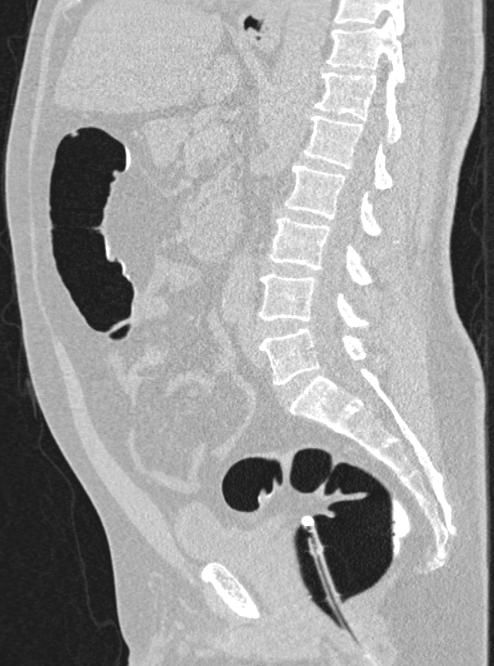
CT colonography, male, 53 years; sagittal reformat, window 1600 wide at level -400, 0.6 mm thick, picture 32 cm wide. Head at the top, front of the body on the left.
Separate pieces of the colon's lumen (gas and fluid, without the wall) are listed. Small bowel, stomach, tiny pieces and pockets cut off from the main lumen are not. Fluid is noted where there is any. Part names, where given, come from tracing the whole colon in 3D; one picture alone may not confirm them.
Pixels: a box is [left, top, right, bottom], an outline [x, y, x, y, ...], a point [x, y].
Patient supine (lying on the back): fluid settles along the posterior wall.
The plane lies in the midline. The open lumen of the colon shows in 5 places.
Transverse colon running into the right colic (hepatic) flexure at [50, 128, 132, 331]: 3.7 cm wide, under 5% fluid, tagged bright, near 300 HU, up to 4 mm deep, fluid at [125, 149, 130, 167] and [104, 239, 110, 257]. Transverse colon at [111, 325, 127, 338]: 0.5 cm wide. Sigmoid colon at [223, 458, 281, 511]: 2.4 cm wide. Rectum near the sigmoid colon at outline [304, 449, 327, 453, 330, 472, 338, 464, 346, 463, 367, 473, 385, 489, 390, 500, 397, 500, 409, 520, 409, 531, 398, 538, 397, 555, 378, 579, 344, 599, 327, 564, 324, 552, 328, 546, 318, 534, 314, 517, 334, 518, 336, 513, 329, 509, 333, 503, 359, 501, 369, 494, 342, 492, 338, 486, 326, 493, 327, 476, 312, 491, 298, 490, 291, 482, 291, 473, 296, 454]: 4.5 cm wide, fluid fills about 10%, tagged bright, near 580 HU, up to 13 mm deep, fluid at [390, 498, 410, 557]. Rectum at outline [300, 527, 302, 530, 310, 533, 310, 535, 306, 537, 308, 549, 304, 551, 308, 552, 312, 557, 320, 585, 324, 592, 323, 601, 327, 603, 337, 621, 317, 604, 304, 580, 300, 557, 298, 555, 298, 546, 296, 545, 297, 532]: 0.9 cm wide.